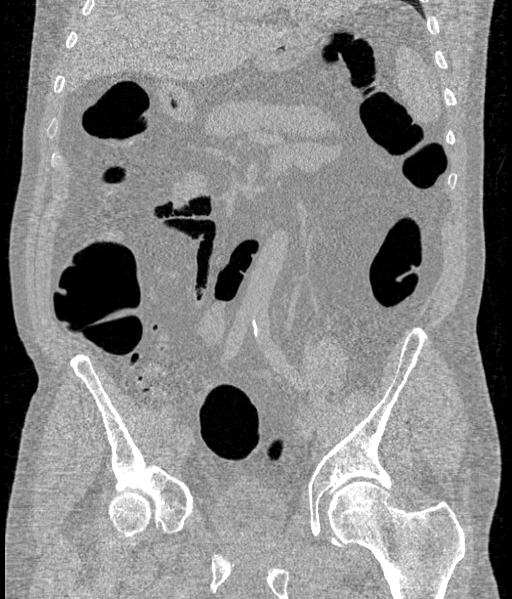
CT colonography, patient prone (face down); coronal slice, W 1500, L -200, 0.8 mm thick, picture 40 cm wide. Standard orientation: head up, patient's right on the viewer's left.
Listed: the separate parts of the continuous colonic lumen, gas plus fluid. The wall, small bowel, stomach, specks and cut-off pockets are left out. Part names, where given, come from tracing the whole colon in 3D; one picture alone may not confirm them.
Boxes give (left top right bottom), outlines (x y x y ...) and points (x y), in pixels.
9 separate pieces of colon lumen.
| Part | Side | Place | Width | Content |
| --- | --- | --- | --- | --- |
| cecum near the ascending colon | on the patient's right | (54 230 141 354) | 5.0 cm | about 5% fluid, untagged (10 HU), fluid at (90 230 125 245) |
| right colic (hepatic) flexure running into the ascending colon | on the patient's right | (83 82 148 138) | 3.5 cm | gas-filled, no fluid |
| ascending colon | on the patient's right | (104 167 123 182) | 1.1 cm | gas-filled, no fluid |
| sigmoid colon | near the midline | (200 385 258 459) | 4.4 cm | no fluid |
| sigmoid colon | near the midline | (269 441 281 459) | 0.8 cm | no fluid |
| descending colon running into the left colic (splenic) flexure | on the patient's left | outline (342 33 351 35 350 40 352 42 360 39 371 48 374 73 370 76 373 80 366 85 359 87 353 85 351 82 353 79 352 74 340 51 336 52 337 59 328 60 323 56 324 49 332 43 335 37 334 34) | 2.1 cm | gas only |
| descending colon near the left colic (splenic) flexure | on the patient's left | outline (378 92 385 93 394 103 401 105 411 119 410 125 415 124 421 129 422 137 401 154 390 153 374 140 361 119 361 104) | 3.3 cm | gas only |
| descending colon | on the patient's left | (370 219 420 306) | 2.8 cm | gas only |
| descending colon | on the patient's left | (403 143 446 187) | 2.5 cm | filled with gas |